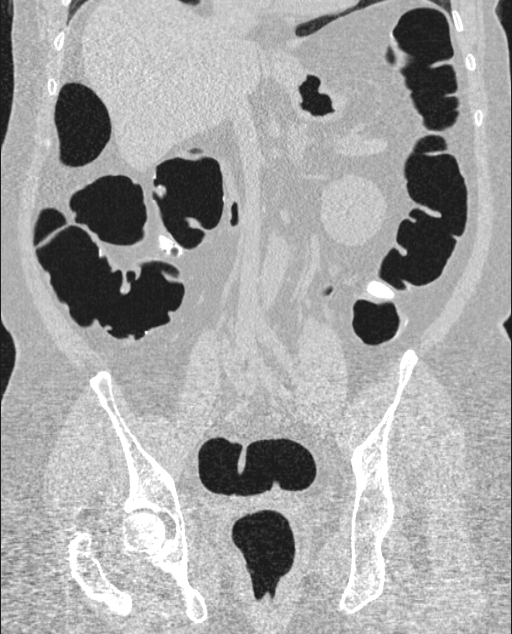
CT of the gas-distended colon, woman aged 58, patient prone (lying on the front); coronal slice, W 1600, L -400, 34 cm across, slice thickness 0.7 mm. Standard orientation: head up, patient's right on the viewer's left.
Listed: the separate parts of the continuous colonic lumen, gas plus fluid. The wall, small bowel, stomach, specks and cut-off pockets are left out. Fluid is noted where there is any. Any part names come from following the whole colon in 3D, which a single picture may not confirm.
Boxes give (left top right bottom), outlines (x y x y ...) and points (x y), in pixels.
10 separate pieces of colon lumen.
1. Colonic loop, on the patient's right: outline (47 209 52 209 60 213 64 218 64 223 46 234 35 244 34 240 38 219 42 211); 1.4 cm wide.
2. Colonic loop, on the patient's right: outline (69 227 79 228 89 236 97 247 97 256 105 258 111 273 119 270 118 291 123 296 131 290 128 272 137 280 144 264 156 262 174 268 175 273 160 270 165 280 183 287 178 306 167 310 168 320 144 330 137 338 130 332 114 336 108 331 113 327 101 325 97 318 87 325 79 324 69 305 60 300 51 274 37 254 37 250); 3.7 cm wide.
3. Colonic loop, on the patient's right: (55 84 110 165); 3.4 cm wide.
4. Colonic loop, on the patient's right: (70 176 145 244); 4.0 cm wide.
5. Colonic loop, on the patient's right: (154 158 222 252); 3.7 cm wide; fluid fills about 5%, contrast-tagged, about 670 HU, fluid at (159 238 183 252).
6. Colonic loop, across the midline: (199 438 315 495); 2.8 cm wide.
7. Rectum, near the midline: outline (263 510 277 513 287 521 294 549 288 570 274 582 273 594 267 589 257 598 251 576 254 571 249 568 243 550 236 545 233 529 238 520 262 513); 3.4 cm wide.
8. Colonic loop, on the patient's left: (353 301 398 343); 2.5 cm wide.
9. Colonic loop, on the patient's left: outline (429 136 442 138 444 148 425 151 423 155 447 154 455 160 465 188 465 220 462 232 450 235 455 241 437 277 424 284 401 279 403 288 396 288 381 277 381 268 391 250 402 257 408 254 397 240 400 224 405 219 417 221 410 215 413 210 434 218 442 216 440 211 414 200 407 186 406 162 421 139); 3.4 cm wide.
10. Colonic loop, on the patient's left: outline (416 8 440 12 448 27 452 55 428 65 431 69 449 65 454 73 456 87 443 96 456 99 453 109 457 113 451 124 440 129 430 129 416 106 413 91 402 72 413 57 402 49 393 32 401 17); 3.3 cm wide.